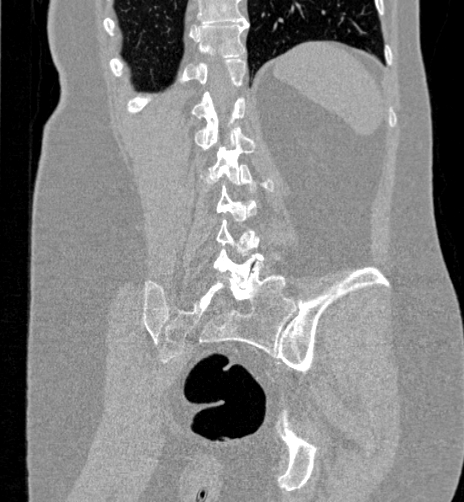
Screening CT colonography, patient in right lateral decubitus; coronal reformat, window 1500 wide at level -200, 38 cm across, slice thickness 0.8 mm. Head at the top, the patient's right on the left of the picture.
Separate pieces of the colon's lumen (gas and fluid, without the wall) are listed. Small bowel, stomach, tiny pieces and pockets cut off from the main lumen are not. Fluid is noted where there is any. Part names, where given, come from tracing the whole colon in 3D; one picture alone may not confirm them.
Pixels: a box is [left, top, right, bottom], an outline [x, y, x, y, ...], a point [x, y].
One piece of colon lumen.
Rectum near the sigmoid colon, near the midline, at [185, 354, 264, 439]: 3.4 cm wide.